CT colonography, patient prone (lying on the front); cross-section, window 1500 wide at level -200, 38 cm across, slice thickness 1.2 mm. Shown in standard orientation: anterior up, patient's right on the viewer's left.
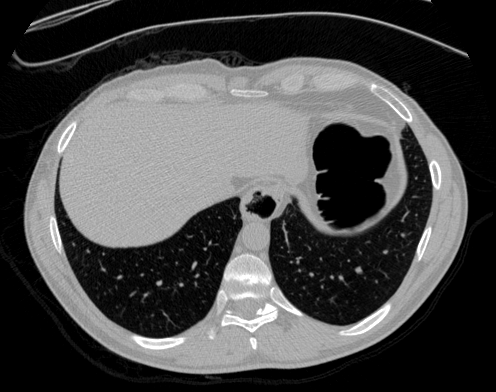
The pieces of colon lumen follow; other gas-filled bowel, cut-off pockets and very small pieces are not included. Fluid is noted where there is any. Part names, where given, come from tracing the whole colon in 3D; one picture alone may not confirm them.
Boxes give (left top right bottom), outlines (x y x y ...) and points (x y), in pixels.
Level: about 21 cm above the iliac crests. One piece of colon lumen.
1. Left colic (splenic) flexure, on the patient's left: (313 124 390 227); 4.1 cm wide.